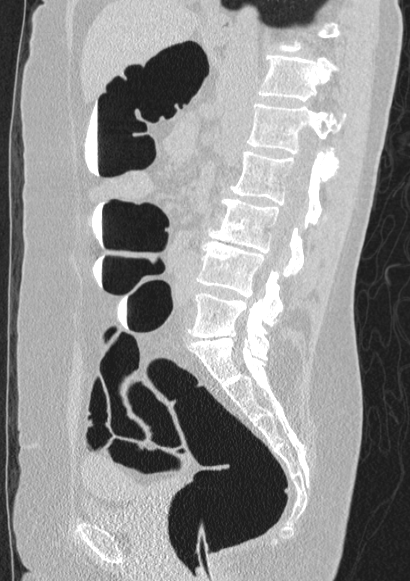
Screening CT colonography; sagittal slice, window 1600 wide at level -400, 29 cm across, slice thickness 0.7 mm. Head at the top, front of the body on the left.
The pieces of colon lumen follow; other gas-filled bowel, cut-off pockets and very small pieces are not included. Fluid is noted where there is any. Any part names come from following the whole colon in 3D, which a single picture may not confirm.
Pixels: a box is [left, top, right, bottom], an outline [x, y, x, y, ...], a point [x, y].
The fluid lies against the front wall of the bowel, so the patient is prone (lying on the front).
The plane lies 1 cm left of the midline. The open lumen of the colon shows in 6 places.
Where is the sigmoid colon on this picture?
[118, 281, 172, 331], 2.9 cm wide, 10% of it is fluid, tagged bright, near 970 HU, up to 8 mm deep, fluid at [118, 297, 128, 328]; outline [139, 382, 166, 407, 178, 435, 179, 445, 171, 447, 157, 444, 152, 440, 152, 434, 154, 433, 151, 426, 133, 411, 128, 397, 129, 390, 133, 384], 1.8 cm wide.
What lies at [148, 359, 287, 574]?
Rectum near the sigmoid colon, 5.1 cm wide.
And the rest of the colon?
Transverse colon, outline [188, 41, 199, 45, 208, 65, 194, 95, 181, 107, 175, 102, 173, 115, 166, 118, 162, 114, 155, 122, 144, 118, 138, 107, 133, 110, 146, 130, 133, 131, 131, 135, 148, 135, 153, 140, 152, 162, 109, 176, 92, 172, 86, 162, 85, 143, 95, 100, 107, 92, 107, 85, 115, 77, 126, 81, 125, 70, 129, 66, 143, 68, 159, 52], 3.8 cm wide, 10% of it is fluid, tagged (940 HU), up to 11 mm deep, fluid at [85, 99, 100, 175].
Transverse colon, [92, 200, 168, 251], 3.4 cm wide, fluid fills about 10%, tagged (1520 HU), up to 10 mm deep, fluid at [92, 201, 105, 243].
Transverse colon, outline [102, 255, 111, 258, 146, 259, 153, 265, 160, 259, 164, 268, 160, 273, 141, 276, 134, 286, 124, 293, 113, 293, 101, 288, 94, 275, 93, 267], 2.5 cm wide, fluid fills about 15%, contrast-tagged, about 880 HU, up to 9 mm deep, fluid at [93, 255, 105, 284].